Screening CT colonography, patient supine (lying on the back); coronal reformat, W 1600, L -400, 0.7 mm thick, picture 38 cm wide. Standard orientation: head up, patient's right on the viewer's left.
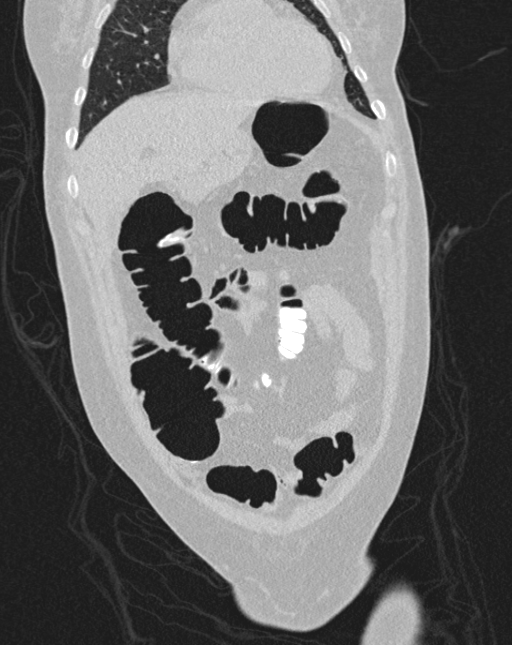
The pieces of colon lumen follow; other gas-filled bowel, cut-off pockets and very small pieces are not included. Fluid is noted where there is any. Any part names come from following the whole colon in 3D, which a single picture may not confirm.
Positions are pixels; a box gives two corners and an outline is an SVG path.
Colon lumen: 12 pieces.
| Part | Side | Place | Width | Content |
| --- | --- | --- | --- | --- |
| transverse colon running into the right colic (hepatic) flexure | on the patient's right | outline M156 192L191 219L189 228L182 225L155 245L182 246L168 260L185 257L190 273L179 281L193 279L200 289L199 298L185 307L203 303L210 310L204 329L217 333L218 345L199 357L195 346L169 340L161 320L148 314L138 289L149 285L132 278L144 269L129 270L123 260L138 251L119 248L131 207Z | 3.3 cm | gas-filled; some tagged residue lies along the wall |
| cecum | on the patient's right | outline M161 349L166 353L175 349L180 357L191 360L189 370L196 365L209 373L203 389H213L216 394L211 400L223 408L221 415L214 418L217 446L205 458L185 459L162 443L157 435L163 425L152 428L143 404L146 391L132 383L133 363Z | 4.5 cm | gas |
| upper cecum or lowest ascending colon | on the patient's right | x1=133 y1=341 x2=156 y2=356 | 0.6 cm | gas |
| sigmoid colon | near the midline | x1=207 y1=466 x2=275 y2=507 | 2.4 cm | gas |
| transverse colon | on the patient's right | x1=219 y1=370 x2=229 y2=383 | 0.7 cm | gas, with bright residue at its wall |
| transverse colon | near the midline | outline M239 192L248 194L245 209L251 218L254 198L261 200L266 195L284 201V221L290 203L298 205L303 222L307 220L304 204L312 214L319 203L341 205L344 212L326 244L316 242L314 248L309 249L303 242V248L299 249L289 245L290 236L286 231L284 244H279L276 237L271 241L268 235L263 248L259 250L255 244L251 252L238 237L228 233L222 221V210Z | 2.2 cm | gas |
| transverse colon near the left colic (splenic) flexure | on the patient's left | x1=252 y1=102 x2=327 y2=166 | 3.6 cm | gas |
| transverse colon | near the midline | x1=278 y1=308 x2=305 y2=358 | 1.8 cm | fluid-filled, almost no gas, tagged bright, near 1050 HU |
| transverse colon | near the midline | x1=281 y1=286 x2=294 y2=296 | 0.8 cm | gas |
| transverse colon | near the midline | x1=282 y1=300 x2=301 y2=305 | 0.4 cm | gas |
| sigmoid colon | on the patient's left | outline M341 432L351 436L353 459L348 462L344 458L341 461V469L336 475L324 471L325 479L316 477L315 480L320 488L317 495L297 493L295 490L299 484L298 481L303 479V471L294 461L297 453L313 440L322 437L330 438L332 446L337 449L339 445L336 435Z | 2.4 cm | gas |
| transverse colon | on the patient's left | x1=303 y1=171 x2=338 y2=196 | 1.6 cm | gas |